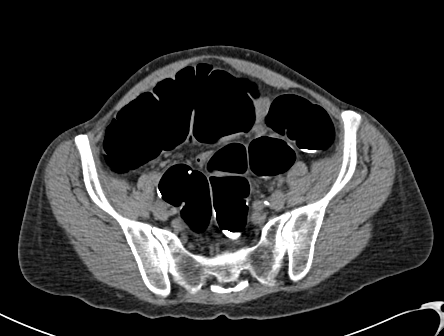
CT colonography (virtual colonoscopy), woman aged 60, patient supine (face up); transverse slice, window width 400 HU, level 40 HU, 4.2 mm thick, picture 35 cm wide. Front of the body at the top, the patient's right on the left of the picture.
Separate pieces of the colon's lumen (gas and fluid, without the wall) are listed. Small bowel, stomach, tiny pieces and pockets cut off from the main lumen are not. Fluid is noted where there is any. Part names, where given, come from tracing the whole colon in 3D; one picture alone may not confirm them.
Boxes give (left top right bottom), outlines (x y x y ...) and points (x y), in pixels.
The slice lies about 6 cm below the iliac crests. 6 separate pieces of colon lumen.
1. Cecum near the ascending colon, on the patient's right: outline (199 65 210 67 206 79 214 71 222 71 246 85 244 93 253 114 248 129 200 140 194 134 194 102 182 141 162 148 134 167 120 164 121 168 116 169 110 161 118 162 107 152 105 140 113 121 121 123 118 114 146 93 160 103 161 98 154 91 159 83 175 82 177 74 186 68 192 68 196 79); 4.2 cm wide.
2. Sigmoid colon, on the patient's right: outline (177 165 188 167 186 174 189 177 195 171 205 178 210 211 207 222 200 228 193 226 184 216 182 211 187 205 185 200 180 200 176 205 173 204 166 200 160 191 159 185 163 176 170 168); 2.4 cm wide; gas, with bright residue at its wall.
3. Sigmoid colon, near the midline: (210 144 245 171); 2.0 cm wide.
4. Sigmoid colon, near the midline: (210 177 248 236); 2.2 cm wide; 5% of it is fluid, tagged (930 HU), up to 7 mm deep, fluid at (222 228 239 236).
5. Sigmoid colon, on the patient's left: (249 137 294 174); 2.8 cm wide.
6. Sigmoid-descending junction, on the patient's left: (268 95 332 148); 2.8 cm wide; gas-filled; some tagged residue lies along the wall.
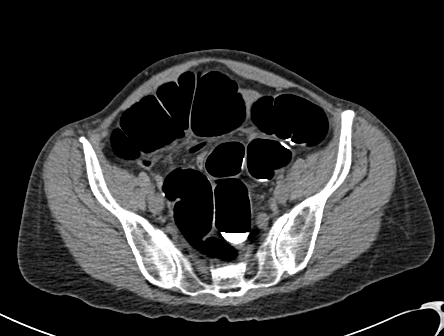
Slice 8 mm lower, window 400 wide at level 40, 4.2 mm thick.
Colon lumen: 9 pieces.
1. Cecum-ascending junction, on the patient's right: outline (117 132 121 132 137 151 133 155 122 154 118 151 114 143 114 136); 1.1 cm wide.
2. Cecum near the ascending colon, on the patient's right: outline (148 97 155 99 182 134 175 135 153 148 143 150 121 125 127 110); 3.3 cm wide.
3. Cecum, on the patient's right: outline (187 73 193 77 193 87 187 112 187 125 184 127 178 124 165 106 158 95 158 91 161 87 170 83 175 84 176 87 180 89 179 79); 1.9 cm wide.
4. Sigmoid colon, near the midline: outline (185 170 204 176 210 187 210 227 198 239 199 243 212 240 223 244 232 251 230 256 210 253 197 246 189 240 178 224 175 210 182 197 176 195 170 198 164 187 171 174); 2.7 cm wide.
5. Cecum, near the midline: (192 73 243 134); 3.7 cm wide.
6. Sigmoid colon, near the midline: (207 143 243 175); 2.3 cm wide.
7. Sigmoid colon, near the midline: (215 180 249 242); 2.6 cm wide; 15% of it is fluid, contrast-tagged, about 1620 HU, up to 10 mm deep, fluid at (221 230 247 242).
8. Sigmoid colon, on the patient's left: (248 140 289 180); 2.3 cm wide; gas, with bright residue at its wall.
9. Sigmoid colon near the descending colon, on the patient's left: (254 95 326 143); 2.8 cm wide.
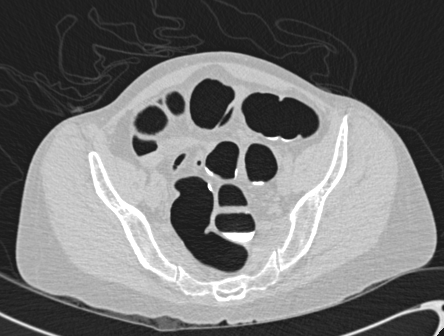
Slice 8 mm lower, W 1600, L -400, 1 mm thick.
9 separate pieces of colon lumen.
1. Cecum-ascending junction, on the patient's right: (135 107 166 133); 1.9 cm wide.
2. Cecum, on the patient's right: (167 92 183 113); 1.2 cm wide.
3. Sigmoid colon near the rectum, near the midline: outline (190 177 204 181 212 195 212 208 203 233 212 232 243 247 246 257 239 268 223 270 202 262 174 228 171 208 181 194 175 184); 3.1 cm wide.
4. Cecum, near the midline: (190 79 233 128); 2.9 cm wide.
5. Sigmoid colon, near the midline: (206 142 238 178); 2.1 cm wide; gas, with bright residue at its wall.
6. Sigmoid colon, near the midline: (215 214 254 241); 2.1 cm wide; 30% of it is fluid, tagged (1370 HU), up to 9 mm deep, fluid at (225 231 253 241).
7. Sigmoid colon, near the midline: (219 185 246 205); 1.5 cm wide.
8. Sigmoid colon near the descending colon, on the patient's left: (242 93 318 138); 3.0 cm wide; gas, with bright residue at its wall.
9. Sigmoid colon, on the patient's left: (245 144 276 184); 2.4 cm wide; fluid fills about 5%, tagged bright, near 870 HU, up to 4 mm deep, fluid at (253 180 264 184).